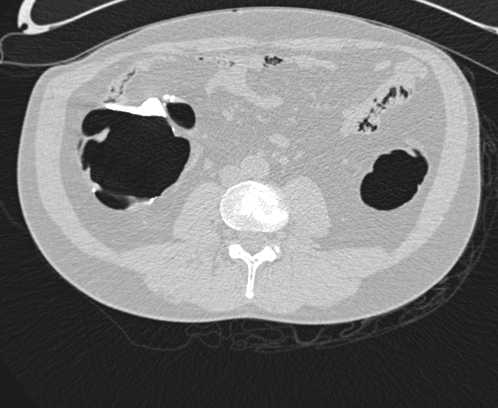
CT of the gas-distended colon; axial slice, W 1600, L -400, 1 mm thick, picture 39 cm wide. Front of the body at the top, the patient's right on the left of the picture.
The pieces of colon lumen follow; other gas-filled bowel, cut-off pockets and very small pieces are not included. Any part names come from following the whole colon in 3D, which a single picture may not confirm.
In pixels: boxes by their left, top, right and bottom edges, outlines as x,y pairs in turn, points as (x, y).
Patient prone (lying on the front): fluid settles along the front wall.
Height: about 2 cm above the iliac crests. 3 separate pieces of colon lumen.
1. Cecum near the ascending colon, on the patient's right: (l=82, t=98, r=189, b=208); 6.1 cm wide; fluid fills about 10%, tagged bright, near 1470 HU, fluid at (l=102, t=98, r=165, b=117).
2. Cecum, on the patient's right: outline (166,95,174,96,176,98,181,99,185,104,190,107,194,115,194,122,190,127,180,125,172,118,167,108,167,102,164,98,164,96); 1.6 cm wide; 20% of it is fluid, tagged bright, near 380 HU, up to 8 mm deep, fluid at (l=164, t=95, r=184, b=104).
3. Descending colon, on the patient's left: (l=361, t=150, r=427, b=209); 3.6 cm wide; filled with gas.